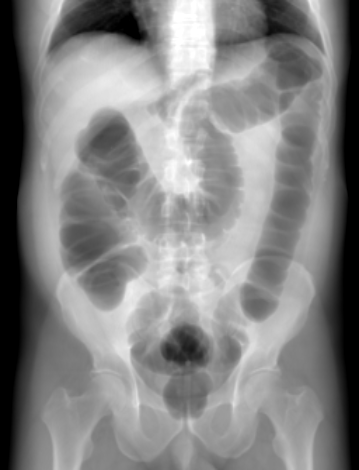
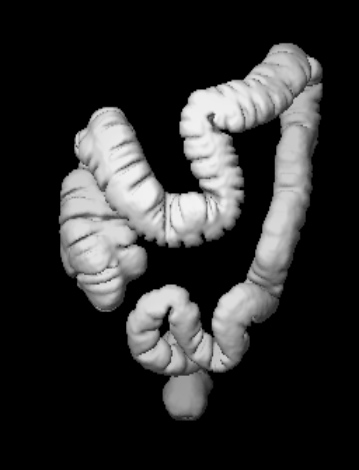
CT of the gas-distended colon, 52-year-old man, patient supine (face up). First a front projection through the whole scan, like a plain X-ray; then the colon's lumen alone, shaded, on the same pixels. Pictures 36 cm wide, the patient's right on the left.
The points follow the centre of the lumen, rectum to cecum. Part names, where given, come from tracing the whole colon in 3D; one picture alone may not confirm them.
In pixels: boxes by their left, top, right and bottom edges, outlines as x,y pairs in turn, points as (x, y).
Rectum: (181, 410) -> (192, 378) -> (187, 350) -> (174, 347).
Rectosigmoid region: (174, 347) -> (190, 337) -> (188, 362).
Sigmoid colon: (188, 362) -> (154, 357) -> (139, 332) -> (158, 302) -> (186, 316) -> (193, 343) -> (224, 355) -> (229, 338) -> (238, 303) -> (260, 308).
Sigmoid-descending junction: (260, 308) -> (255, 292) -> (270, 269) -> (273, 257).
Descending colon: (273, 257) -> (285, 218) -> (294, 185) -> (297, 146) -> (301, 116) -> (299, 81).
Splenic flexure: (299, 81) -> (292, 63) -> (277, 87).
Transverse colon: (277, 87) -> (253, 104) -> (217, 106) -> (201, 134) -> (219, 167) -> (223, 206) -> (189, 222) -> (155, 222) -> (131, 191) -> (113, 156).
Right colic (hepatic) flexure: (113, 156) -> (105, 132) -> (102, 145) -> (105, 151).
Ascending colon: (105, 151) -> (106, 189) -> (90, 206).
Cecum-ascending junction: (90, 206) -> (95, 238).
Cecum: (95, 238) -> (108, 270).
The colon measures 153 cm along its middle. Lumen volume: 1,940 mL gas, 80 mL fluid. The largest share of the fluid, 40 mL, is in the ascending colon. Widest in the cecum-ascending junction, 4.0 cm. Above the iliac crests, the splenic flexure rises 19 cm and the hepatic flexure 12 cm.